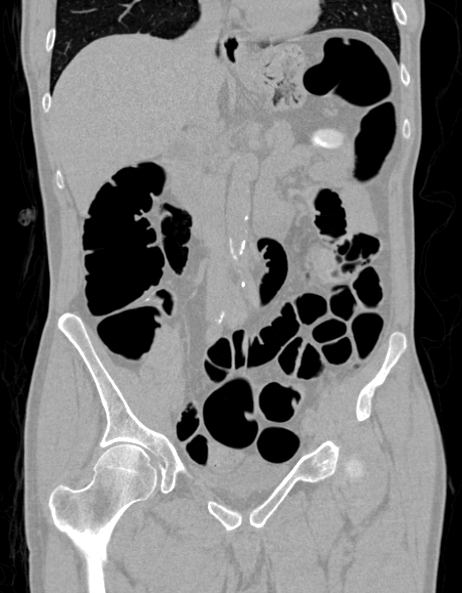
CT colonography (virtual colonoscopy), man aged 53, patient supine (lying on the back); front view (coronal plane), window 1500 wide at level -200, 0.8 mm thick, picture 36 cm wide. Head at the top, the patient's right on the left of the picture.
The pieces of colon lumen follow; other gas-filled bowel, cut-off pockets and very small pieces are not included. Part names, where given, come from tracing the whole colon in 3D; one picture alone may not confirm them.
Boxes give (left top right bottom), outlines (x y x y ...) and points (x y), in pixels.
Colon lumen: 9 pieces.
1. Ascending colon near the cecum, on the patient's right: (83 163 164 314); 5.0 cm wide; filled with gas.
2. Cecum, on the patient's right: (97 306 159 358); 3.5 cm wide; filled with gas.
3. Sigmoid colon near the rectum, near the midline: (203 379 257 448); 3.1 cm wide; no fluid.
4. Sigmoid colon, on the patient's left: (257 427 298 462); 2.7 cm wide; gas-filled, no fluid.
5. Sigmoid colon, on the patient's left: (260 383 299 421); 2.5 cm wide; no fluid.
6. Left colic (splenic) flexure, on the patient's left: (304 38 389 106); 3.9 cm wide; filled with gas.
7. Transverse colon, on the patient's left: (310 130 344 146); 1.4 cm wide; fluid-filled, almost no gas, contrast-tagged, about 290 HU.
8. Sigmoid-descending junction, on the patient's left: (352 313 382 357); 2.2 cm wide; filled with gas.
9. Descending colon, on the patient's left: (355 102 395 179); 2.7 cm wide; filled with gas.